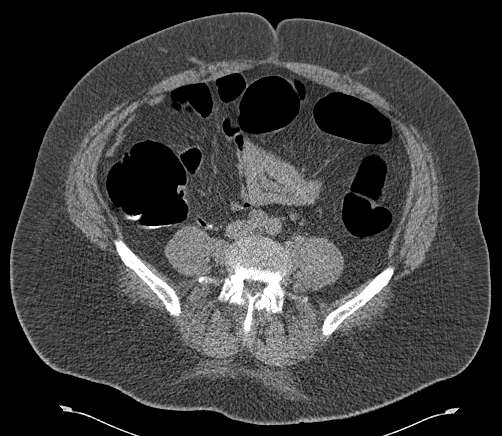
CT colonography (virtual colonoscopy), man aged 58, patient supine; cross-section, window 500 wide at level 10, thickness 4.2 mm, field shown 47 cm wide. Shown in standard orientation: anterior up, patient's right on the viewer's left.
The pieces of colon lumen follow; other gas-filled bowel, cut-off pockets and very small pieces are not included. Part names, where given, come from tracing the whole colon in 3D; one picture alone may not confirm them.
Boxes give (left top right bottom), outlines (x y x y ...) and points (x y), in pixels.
Level: about 1 cm below the top of the iliac crests. Colon lumen: 6 pieces.
1. Cecum, on the patient's right: (108 166 118 203); 0.9 cm wide; filled with gas.
2. Cecum, on the patient's right: (120 141 186 224); 5.1 cm wide; gas, with bright residue at its wall.
3. Sigmoid colon, near the midline: (240 77 298 131); 4.7 cm wide; no fluid.
4. Sigmoid colon, on the patient's left: (315 94 388 142); 3.8 cm wide; filled with gas.
5. Sigmoid-descending junction, on the patient's left: (343 195 390 235); 2.7 cm wide; no fluid.
6. Sigmoid-descending junction, on the patient's left: (353 158 384 194); 2.3 cm wide; filled with gas.